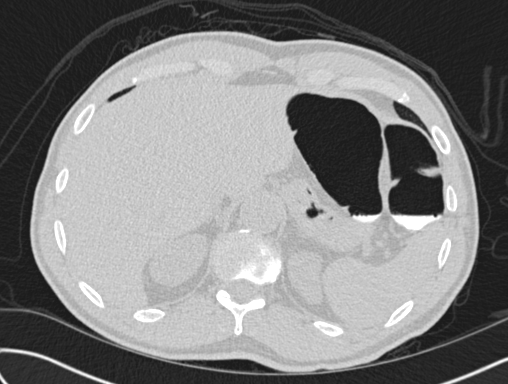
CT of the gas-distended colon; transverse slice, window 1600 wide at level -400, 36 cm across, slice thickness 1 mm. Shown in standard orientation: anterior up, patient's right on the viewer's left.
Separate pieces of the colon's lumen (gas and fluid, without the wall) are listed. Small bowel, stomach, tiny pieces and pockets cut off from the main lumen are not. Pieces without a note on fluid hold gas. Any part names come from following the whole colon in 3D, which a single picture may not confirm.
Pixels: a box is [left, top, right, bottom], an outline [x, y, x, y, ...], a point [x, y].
Position: supine, as the fluid layers on the posterior side.
Height: about 15 cm above the top of the iliac crests. Colon lumen: 2 pieces.
Transverse colon near the splenic flexure, on the patient's left, at [287, 94, 381, 221]: 5.6 cm wide, under 5% fluid, tagged bright, near 410 HU, up to 6 mm deep, fluid at [353, 213, 378, 221]. Descending colon near the splenic flexure, on the patient's left, at [385, 125, 443, 230]: 3.5 cm wide, about 10% fluid, contrast-tagged, about 510 HU, up to 13 mm deep, fluid at [393, 213, 441, 230].